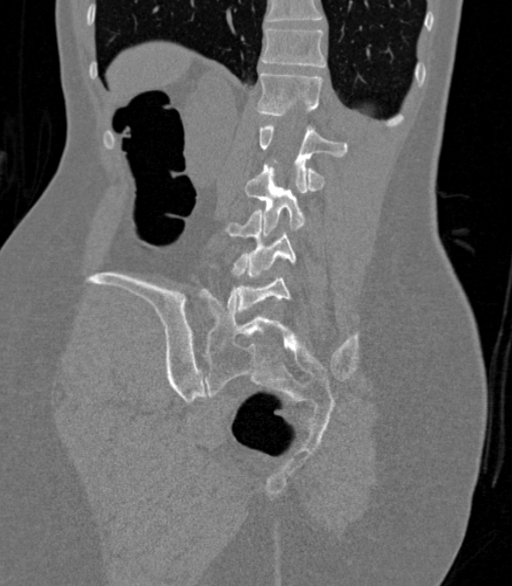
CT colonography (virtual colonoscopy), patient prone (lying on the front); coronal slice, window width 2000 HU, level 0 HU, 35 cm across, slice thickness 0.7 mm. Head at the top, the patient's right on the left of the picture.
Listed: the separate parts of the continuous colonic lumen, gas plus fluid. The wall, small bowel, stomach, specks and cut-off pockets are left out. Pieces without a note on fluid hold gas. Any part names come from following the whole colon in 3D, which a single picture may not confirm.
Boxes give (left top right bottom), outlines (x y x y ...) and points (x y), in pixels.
The open lumen of the colon shows in 2 places.
| Part | Side | Place | Width |
| --- | --- | --- | --- |
| colonic loop | on the patient's right | outline (148 91 163 92 168 103 161 107 178 113 184 169 168 172 173 179 186 175 195 192 187 215 163 214 182 220 183 227 175 239 162 245 142 239 138 232 136 179 128 153 123 150 123 138 132 136 131 127 126 124 116 131 113 126 117 110) | 3.6 cm |
| colonic loop | near the midline | (232 393 291 454) | 2.9 cm |